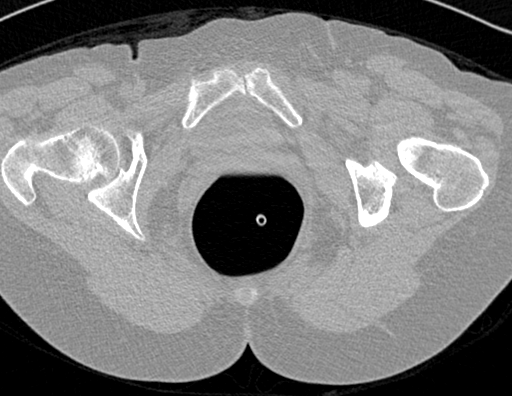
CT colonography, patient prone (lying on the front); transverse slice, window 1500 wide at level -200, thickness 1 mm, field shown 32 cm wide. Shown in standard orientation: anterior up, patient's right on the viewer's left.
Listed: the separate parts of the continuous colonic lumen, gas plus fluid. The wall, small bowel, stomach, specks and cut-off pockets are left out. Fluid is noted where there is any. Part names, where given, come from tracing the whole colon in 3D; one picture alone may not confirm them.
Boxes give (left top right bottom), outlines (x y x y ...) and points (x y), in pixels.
Height: about 16 cm below the top of the iliac crests. The open lumen of the colon shows in one place.
1. Rectum, near the midline: (193 176 303 275); 6.1 cm wide.